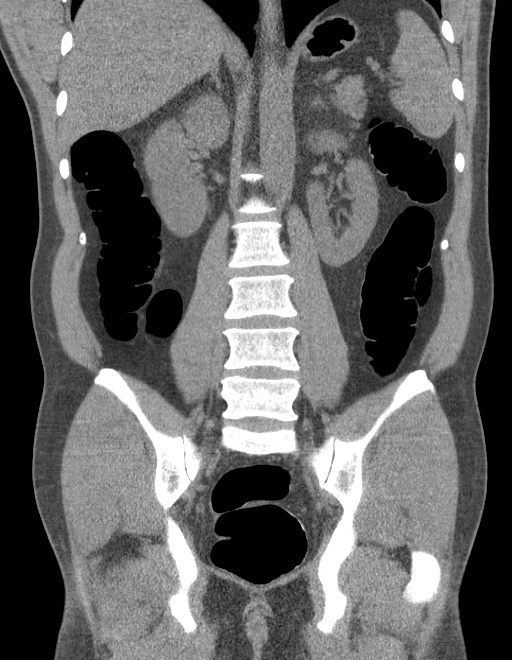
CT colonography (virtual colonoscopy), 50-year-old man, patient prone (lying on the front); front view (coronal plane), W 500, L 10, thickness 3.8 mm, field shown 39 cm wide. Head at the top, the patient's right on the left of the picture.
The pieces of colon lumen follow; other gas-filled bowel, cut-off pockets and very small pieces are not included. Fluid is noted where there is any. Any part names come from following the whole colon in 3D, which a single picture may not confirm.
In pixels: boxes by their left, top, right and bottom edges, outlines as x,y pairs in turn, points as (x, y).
The open lumen of the colon shows in 7 places.
Right colic (hepatic) flexure running into the ascending colon, on the patient's right, at outline (101,132,112,134,125,146,139,181,138,195,145,199,158,221,158,234,149,236,159,241,158,249,153,251,156,264,144,265,152,271,151,276,133,282,129,288,147,286,149,290,141,304,107,315,102,308,102,291,106,289,100,279,100,263,106,259,102,255,104,245,110,243,103,240,95,215,105,210,91,207,88,196,102,188,86,186,91,175,86,169,77,178,72,150,82,138): 3.9 cm wide. Cecum-ascending junction, on the patient's right, at (l=107, t=315, r=134, b=337): 1.6 cm wide. Rectum, near the midline, at (l=212, t=506, r=305, b=582): 5.1 cm wide. Rectum near the sigmoid colon, near the midline, at (l=213, t=467, r=287, b=510): 2.5 cm wide. Descending colon, on the patient's left, at outline (411,208,430,216,429,252,423,265,413,265,416,273,411,278,412,294,400,297,403,301,413,300,415,305,414,321,407,324,411,335,393,366,380,369,372,363,382,360,369,352,368,344,385,342,365,332,363,289,373,256,400,215): 3.5 cm wide. Descending colon, on the patient's left, at outline (397,129,405,129,413,140,424,143,429,149,426,153,428,157,436,153,444,174,444,191,435,200,420,201,414,198,407,188,399,187,399,182,393,185,388,178,390,172,382,171,377,165,372,146): 3.2 cm wide. Descending colon, on the patient's left, at (l=373, t=125, r=387, b=137): 0.5 cm wide.